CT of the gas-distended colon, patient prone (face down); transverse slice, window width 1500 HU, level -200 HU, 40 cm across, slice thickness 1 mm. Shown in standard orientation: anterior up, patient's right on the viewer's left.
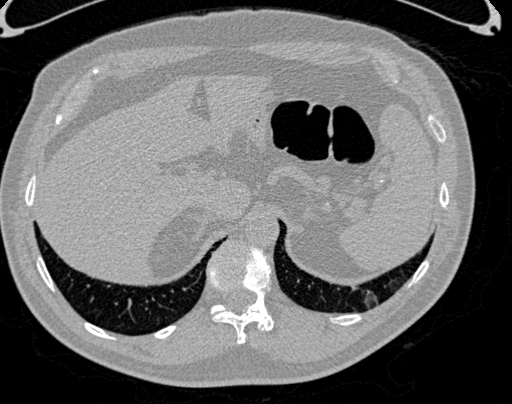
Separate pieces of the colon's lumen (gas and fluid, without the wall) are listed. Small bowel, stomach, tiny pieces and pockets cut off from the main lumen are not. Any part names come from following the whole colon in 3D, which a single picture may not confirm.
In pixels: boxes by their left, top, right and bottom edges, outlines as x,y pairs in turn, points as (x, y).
Height: about 14 cm above the iliac crests. One piece of colon lumen.
1. Left colic (splenic) flexure, on the patient's left: (l=271, t=101, r=373, b=162); 3.2 cm wide; gas only.
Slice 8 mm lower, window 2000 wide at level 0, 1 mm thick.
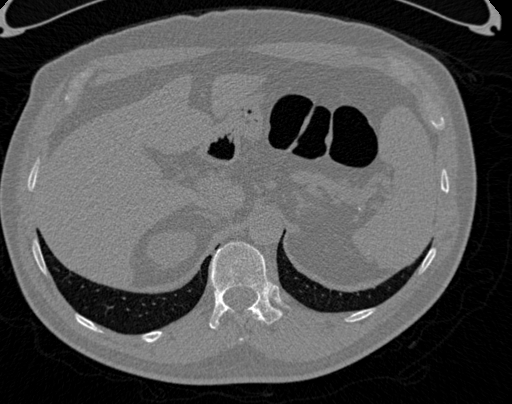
Colon lumen: 3 pieces.
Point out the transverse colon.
On the patient's left, (l=269, t=95, r=312, b=148), 2.5 cm wide, gas only.
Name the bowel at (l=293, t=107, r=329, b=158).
Left colic (splenic) flexure, 2.0 cm wide, filled with gas.
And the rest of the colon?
Left colic (splenic) flexure, on the patient's left, (l=329, t=106, r=376, b=166), 3.4 cm wide, filled with gas.
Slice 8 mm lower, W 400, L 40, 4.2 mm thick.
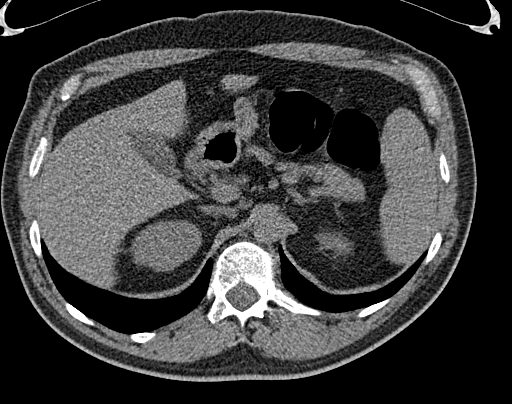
The open lumen of the colon shows in 4 places.
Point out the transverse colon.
On the patient's left, (l=270, t=92, r=314, b=150), 3.1 cm wide, gas-filled, no fluid; on the patient's left, (l=318, t=105, r=329, b=120), 0.9 cm wide, filled with gas.
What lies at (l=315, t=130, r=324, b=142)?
Left colic (splenic) flexure, 0.6 cm wide, gas-filled, no fluid.
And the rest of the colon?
Descending colon near the left colic (splenic) flexure, on the patient's left, (l=328, t=111, r=376, b=165), 3.0 cm wide, gas only.